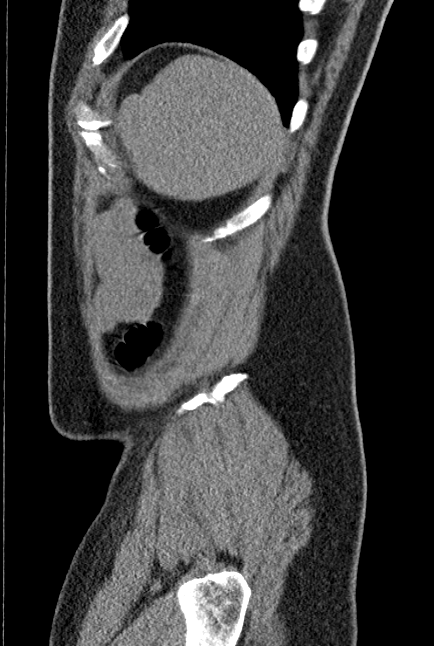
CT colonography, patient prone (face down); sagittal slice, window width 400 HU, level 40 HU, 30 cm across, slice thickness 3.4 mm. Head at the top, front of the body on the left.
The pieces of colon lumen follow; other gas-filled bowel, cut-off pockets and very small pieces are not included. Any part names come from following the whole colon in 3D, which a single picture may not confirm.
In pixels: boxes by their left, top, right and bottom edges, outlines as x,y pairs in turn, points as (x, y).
The plane lies 13 cm left of the midline. The open lumen of the colon shows in one place.
1. Descending colon near the sigmoid colon: outline (141,328,144,328,152,337,150,345,146,350,145,354,143,354,137,361,131,363,127,362,121,356,121,348,123,345,125,345,128,349,132,350,133,348,127,342,126,337,133,330,136,330,140,334,142,334,143,332); 1.3 cm wide; gas-filled, no fluid.